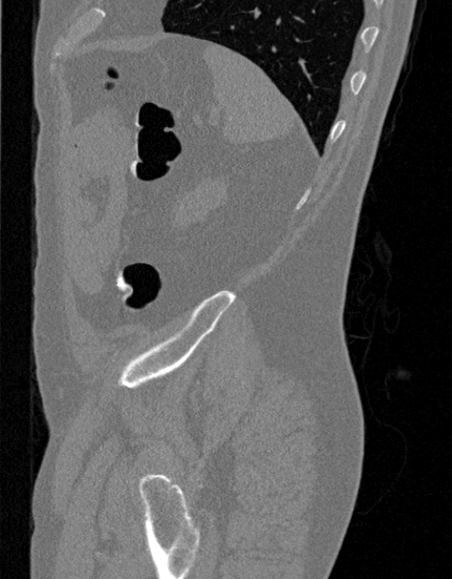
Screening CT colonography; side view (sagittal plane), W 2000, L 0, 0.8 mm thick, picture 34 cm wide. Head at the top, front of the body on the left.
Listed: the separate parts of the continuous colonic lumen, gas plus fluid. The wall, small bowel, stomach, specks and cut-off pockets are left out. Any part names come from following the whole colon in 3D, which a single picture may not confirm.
Pixels: a box is [left, top, right, bottom], an outline [x, y, x, y, ...], a point [x, y].
Position: prone (lying on the front), as the fluid layers on the anterior side.
The plane lies 11 cm left of the midline. Colon lumen: 2 pieces.
Loop of colon at [116, 264, 159, 307]: 3.0 cm wide, about 20% fluid, contrast-tagged, about 560 HU, fluid at [116, 271, 133, 298]. Loop of colon at outline [146, 103, 169, 112, 173, 124, 164, 126, 162, 130, 172, 132, 180, 145, 176, 156, 165, 161, 166, 171, 161, 176, 148, 180, 135, 176, 131, 169, 135, 160, 143, 162, 139, 156, 139, 133, 144, 126, 139, 122, 139, 115, 140, 109]: 2.6 cm wide, under 5% fluid, contrast-tagged, about 590 HU, up to 6 mm deep, fluid at [131, 160, 138, 176].